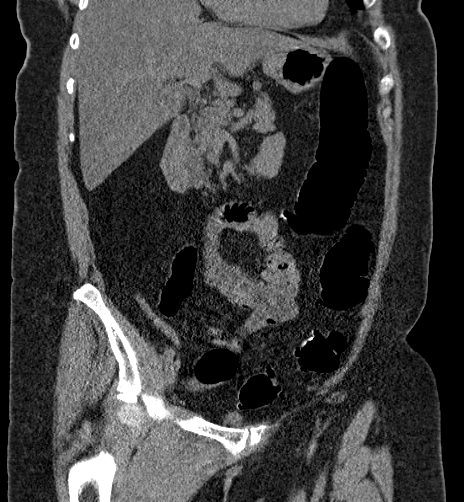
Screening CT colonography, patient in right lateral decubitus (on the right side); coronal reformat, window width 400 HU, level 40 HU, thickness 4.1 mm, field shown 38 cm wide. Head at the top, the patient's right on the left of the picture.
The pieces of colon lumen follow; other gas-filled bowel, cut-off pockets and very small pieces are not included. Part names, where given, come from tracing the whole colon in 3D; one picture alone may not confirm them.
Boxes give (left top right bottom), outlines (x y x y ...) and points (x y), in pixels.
Colon lumen: 6 pieces.
Sigmoid colon, near the midline, at (198 351 234 380): 2.3 cm wide, gas only. Sigmoid colon, near the midline, at (240 377 269 406): 1.9 cm wide, no fluid. Splenic flexure running into the transverse colon, on the patient's left, at outline (336 60 351 63 360 75 365 98 363 129 369 138 369 155 366 166 360 167 364 175 352 192 355 197 350 206 340 208 347 210 342 224 323 232 299 230 292 219 303 220 296 207 304 183 319 161 322 91 328 70): 4.0 cm wide, no fluid. Sigmoid colon, on the patient's left, at outline (315 332 323 340 326 347 335 357 335 366 329 371 310 368 307 366 303 358 303 349 308 342 312 341 317 336): 2.1 cm wide, gas-filled, no fluid. Junction of the sigmoid and descending colon, on the patient's left, at (321 236 370 308): 3.0 cm wide, filled with gas. Sigmoid colon, on the patient's left, at (333 335 344 347): 0.7 cm wide, gas-filled, no fluid.